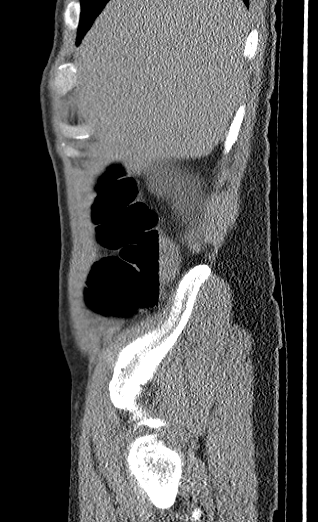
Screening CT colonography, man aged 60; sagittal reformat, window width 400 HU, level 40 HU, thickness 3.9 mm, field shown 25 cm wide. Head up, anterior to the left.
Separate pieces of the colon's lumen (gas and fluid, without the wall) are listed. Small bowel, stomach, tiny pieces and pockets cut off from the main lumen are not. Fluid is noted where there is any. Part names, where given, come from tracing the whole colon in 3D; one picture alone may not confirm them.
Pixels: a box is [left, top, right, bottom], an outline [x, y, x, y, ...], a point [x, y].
Position: supine (lying on the back), as the fluid layers on the posterior side.
The plane lies 11 cm right of the midline. One piece of colon lumen.
1. Ascending colon: outline [123, 179, 130, 179, 135, 189, 133, 198, 123, 208, 139, 204, 155, 216, 155, 222, 140, 231, 166, 232, 181, 245, 185, 256, 174, 278, 162, 287, 166, 289, 163, 299, 154, 297, 147, 304, 136, 302, 130, 308, 115, 310, 94, 304, 88, 293, 93, 292, 89, 285, 94, 268, 105, 259, 119, 259, 138, 274, 143, 272, 137, 262, 121, 254, 124, 248, 141, 245, 133, 241, 118, 247, 106, 245, 100, 239, 98, 227, 107, 222, 95, 218, 100, 189, 107, 181]; 3.7 cm wide; 15% of it is fluid, untagged (50 HU), up to 23 mm deep, fluid at [156, 230, 185, 299].